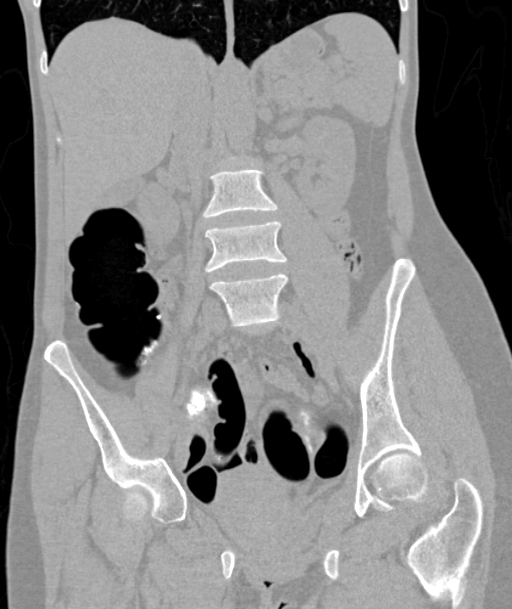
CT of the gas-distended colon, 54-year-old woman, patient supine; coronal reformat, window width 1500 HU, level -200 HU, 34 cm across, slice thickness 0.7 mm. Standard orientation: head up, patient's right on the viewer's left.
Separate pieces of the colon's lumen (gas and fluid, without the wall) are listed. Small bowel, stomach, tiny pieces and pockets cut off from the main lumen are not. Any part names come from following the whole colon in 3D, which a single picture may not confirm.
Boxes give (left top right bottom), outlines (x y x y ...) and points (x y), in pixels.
Colon lumen: 4 pieces.
Ascending colon near the cecum, on the patient's right, at (69 209 160 375): 4.2 cm wide, gas-filled; some tagged residue lies along the wall. Cecum, on the patient's right, at (187 393 211 414): 0.9 cm wide, fluid-filled, almost no gas, tagged (850 HU). Sigmoid colon, near the midline, at (263 413 308 479): 2.4 cm wide, no fluid. Sigmoid colon, on the patient's left, at (315 427 347 477): 1.9 cm wide, filled with gas.